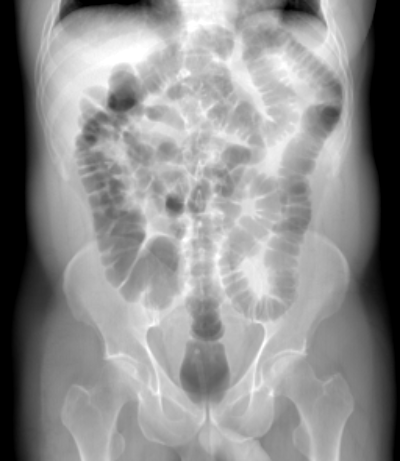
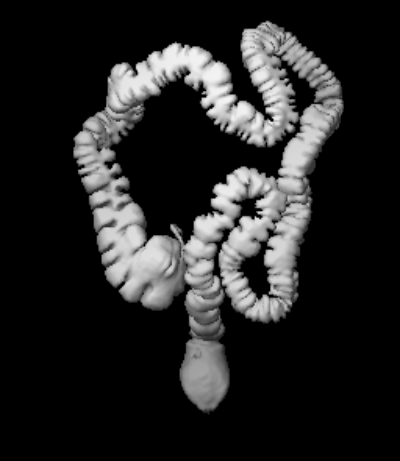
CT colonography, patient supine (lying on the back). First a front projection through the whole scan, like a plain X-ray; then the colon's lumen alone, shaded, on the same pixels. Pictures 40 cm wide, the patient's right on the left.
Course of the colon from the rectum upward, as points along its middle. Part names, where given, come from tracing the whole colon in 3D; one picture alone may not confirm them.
Pixels: a box is [left, top, right, bottom], an outline [x, y, x, y, ...], a point [x, y].
Rectum: [202, 404] -> [216, 373] -> [206, 340] -> [207, 329].
Upper rectum or lowest sigmoid colon: [207, 329] -> [204, 310] -> [209, 292].
Sigmoid colon: [209, 292] -> [196, 263] -> [209, 230] -> [226, 202] -> [249, 178] -> [272, 204] -> [248, 236] -> [229, 263] -> [243, 300] -> [274, 309].
Sigmoid-descending junction: [274, 309] -> [285, 282] -> [286, 246] -> [293, 228].
Descending colon: [293, 228] -> [298, 195] -> [296, 162] -> [316, 131] -> [329, 116] -> [330, 90] -> [307, 64] -> [291, 50].
Splenic flexure: [291, 50] -> [266, 39] -> [255, 48].
Transverse colon: [255, 48] -> [265, 76] -> [281, 111] -> [254, 128] -> [222, 108] -> [207, 72] -> [171, 64] -> [138, 85].
Right colic (hepatic) flexure: [138, 85] -> [123, 92] -> [125, 108] -> [122, 114].
Ascending colon: [122, 114] -> [92, 135] -> [95, 166] -> [114, 201] -> [116, 209].
Upper cecum or lowest ascending colon: [116, 209] -> [126, 242].
Cecum: [126, 242] -> [149, 268] -> [156, 272].
Centerline length 156 cm. Lumen volume: 1,100 mL gas, 30 mL fluid. Widest in the cecum, 4.3 cm. Above the iliac crests, the splenic flexure rises 19 cm and the hepatic flexure 13 cm. A sigmoid loop reaches 5 cm above the iliac crests.